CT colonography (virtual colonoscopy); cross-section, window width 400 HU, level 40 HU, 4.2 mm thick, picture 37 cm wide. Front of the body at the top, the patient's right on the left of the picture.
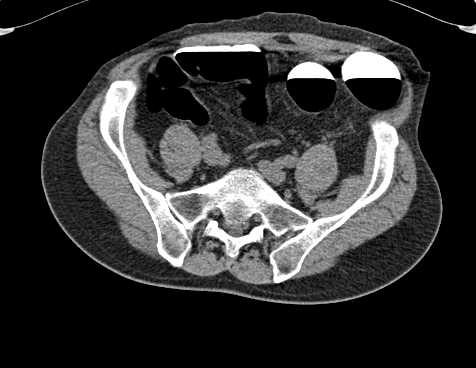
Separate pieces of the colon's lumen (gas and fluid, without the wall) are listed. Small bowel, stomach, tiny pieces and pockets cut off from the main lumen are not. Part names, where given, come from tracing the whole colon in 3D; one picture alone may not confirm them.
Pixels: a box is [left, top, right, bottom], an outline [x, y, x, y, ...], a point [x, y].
Patient prone (face down): fluid settles along the front wall.
Height: about 4 cm below the top of the iliac crests. Colon lumen: 7 pieces.
1. Loop of colon, on the patient's right: [151, 80, 158, 105]; 0.6 cm wide; gas only.
2. Loop of colon, on the patient's right: outline [165, 58, 169, 59, 174, 64, 181, 73, 182, 77, 173, 76, 159, 67, 160, 62]; 1.0 cm wide; gas only.
3. Loop of colon, on the patient's right: outline [170, 90, 185, 90, 189, 93, 192, 99, 204, 112, 205, 120, 201, 123, 197, 123, 190, 117, 179, 117, 170, 112, 165, 106, 167, 97, 166, 92]; 2.0 cm wide; gas only.
4. Loop of colon, near the midline: [177, 45, 265, 84]; 2.6 cm wide; about 20% fluid, tagged (790 HU), up to 7 mm deep, fluid at [178, 45, 259, 53].
5. Loop of colon, near the midline: [246, 86, 260, 112]; 0.7 cm wide; gas only.
6. Loop of colon, on the patient's left: [288, 62, 333, 110]; 3.3 cm wide; 35% of it is fluid, contrast-tagged, about 940 HU, up to 15 mm deep, fluid at [288, 62, 332, 80].
7. Loop of colon, on the patient's left: [345, 52, 399, 107]; 3.8 cm wide; 55% of it is fluid, tagged (970 HU), up to 23 mm deep, fluid at [345, 52, 399, 81].